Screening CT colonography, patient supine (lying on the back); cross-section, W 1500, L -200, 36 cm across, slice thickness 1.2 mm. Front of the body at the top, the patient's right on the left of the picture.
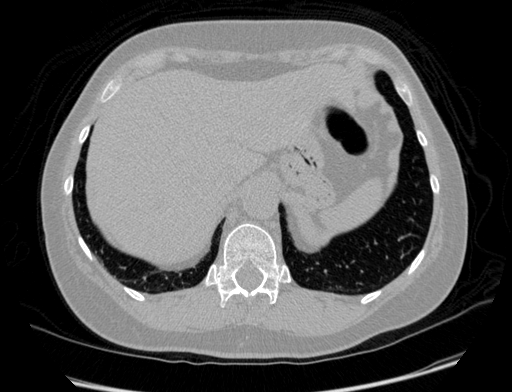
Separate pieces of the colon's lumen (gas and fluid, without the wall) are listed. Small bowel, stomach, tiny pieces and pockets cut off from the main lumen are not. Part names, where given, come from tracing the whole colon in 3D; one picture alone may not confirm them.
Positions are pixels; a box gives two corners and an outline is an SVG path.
Level: about 16 cm above the top of the iliac crests. One piece of colon lumen.
1. Left colic (splenic) flexure, on the patient's left: outline M335 111L345 113L362 130L366 142L362 151L350 153L346 150L341 141L331 134L327 120L329 114Z; 1.8 cm wide; filled with gas.